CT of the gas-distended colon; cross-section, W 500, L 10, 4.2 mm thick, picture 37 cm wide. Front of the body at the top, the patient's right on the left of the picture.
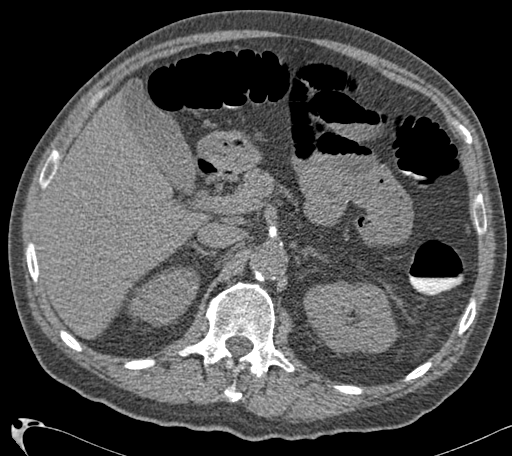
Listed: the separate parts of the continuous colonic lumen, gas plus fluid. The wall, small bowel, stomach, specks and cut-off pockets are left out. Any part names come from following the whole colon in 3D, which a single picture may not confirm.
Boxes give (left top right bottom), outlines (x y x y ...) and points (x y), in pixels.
Patient supine (lying on the back): fluid settles along the posterior wall.
Height: about 11 cm above the iliac crests. Colon lumen: 3 pieces.
| Part | Side | Place | Width | Content |
| --- | --- | --- | --- | --- |
| transverse colon | near the midline | (149 51 285 109) | 3.7 cm | gas-filled, no fluid |
| transverse colon near the left colic (splenic) flexure | on the patient's left | (397 119 456 175) | 3.3 cm | no fluid |
| descending colon | on the patient's left | (410 243 460 294) | 3.2 cm | fluid fills about 35%, tagged (210 HU), up to 15 mm deep, fluid at (410 274 458 294) |
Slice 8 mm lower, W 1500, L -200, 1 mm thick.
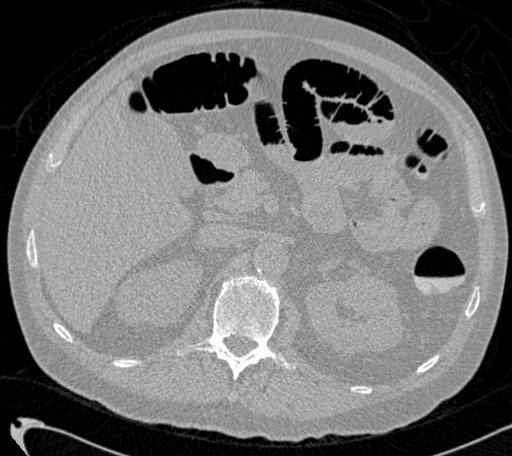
4 separate pieces of colon lumen.
| Part | Side | Place | Width | Content |
| --- | --- | --- | --- | --- |
| transverse colon | on the patient's right | (130 92 145 110) | 1.0 cm | filled with gas |
| transverse colon | on the patient's right | (143 53 255 112) | 3.7 cm | filled with gas |
| descending colon | on the patient's left | (414 247 463 293) | 3.1 cm | 40% of it is fluid, near 190 HU, up to 14 mm deep, fluid at (414 274 463 293) |
| transverse colon near the left colic (splenic) flexure | on the patient's left | outline (427 130 431 130 431 132 425 140 427 143 434 135 437 135 443 139 446 145 444 149 434 155 430 155 424 151 418 143 419 139) | 1.1 cm | gas-filled, no fluid |
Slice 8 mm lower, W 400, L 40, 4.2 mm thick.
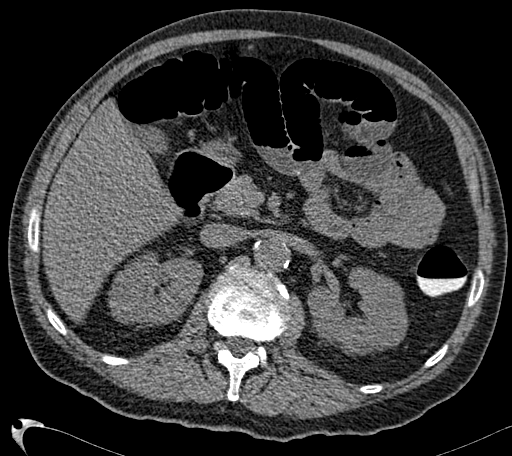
Colon lumen: 2 pieces.
| Part | Side | Place | Width | Content |
| --- | --- | --- | --- | --- |
| transverse colon | on the patient's right | outline (193 52 198 52 203 62 207 56 213 58 218 72 223 66 226 68 230 78 225 83 225 96 217 94 217 106 206 107 205 95 197 100 200 107 197 112 178 107 174 115 165 116 155 106 157 117 149 120 135 121 125 115 120 98 130 83 140 80 147 91 146 74 150 70 161 68 170 60 183 64 184 57) | 3.3 cm | filled with gas |
| descending colon | on the patient's left | (418 249 465 295) | 2.9 cm | about 45% fluid, contrast-tagged, about 200 HU, up to 16 mm deep, fluid at (418 274 465 295) |